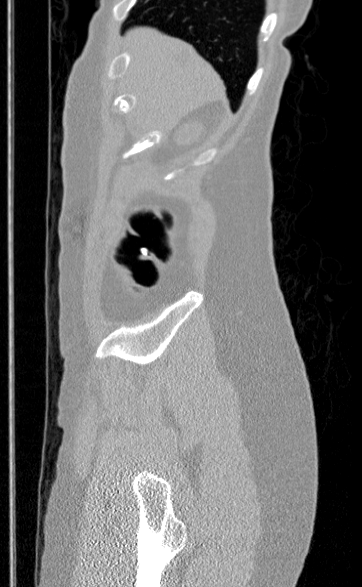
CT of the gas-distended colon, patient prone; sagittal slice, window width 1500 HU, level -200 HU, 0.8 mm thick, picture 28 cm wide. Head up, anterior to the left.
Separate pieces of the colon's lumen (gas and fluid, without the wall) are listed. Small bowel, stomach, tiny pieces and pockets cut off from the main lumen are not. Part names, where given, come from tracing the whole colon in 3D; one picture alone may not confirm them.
Boxes give (left top right bottom), outlines (x y x y ...) and points (x y), in pixels.
The plane lies 12 cm right of the midline. The open lumen of the colon shows in one place.
| Part | Place | Width | Content |
| --- | --- | --- | --- |
| ascending colon | outline (147 213 152 214 154 219 157 218 161 222 164 234 162 242 168 252 163 259 145 246 138 249 137 259 149 260 156 271 156 280 150 285 143 285 135 280 130 267 120 260 119 262 117 257 123 255 119 253 119 250 128 234 140 236 132 226 131 218) | 1.9 cm | gas-filled; some tagged residue lies along the wall |